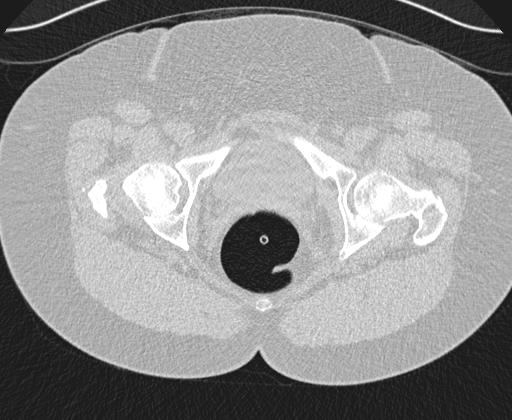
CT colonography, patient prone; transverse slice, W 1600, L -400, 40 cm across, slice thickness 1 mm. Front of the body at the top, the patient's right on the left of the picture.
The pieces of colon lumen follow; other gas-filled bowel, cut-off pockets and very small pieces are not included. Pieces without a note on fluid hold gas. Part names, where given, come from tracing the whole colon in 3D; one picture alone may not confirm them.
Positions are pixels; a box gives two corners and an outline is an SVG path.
Level: about 13 cm below the top of the iliac crests. One piece of colon lumen.
1. Rectum near the sigmoid colon, near the midline: x1=221 y1=212 x2=298 y2=292; 4.5 cm wide.